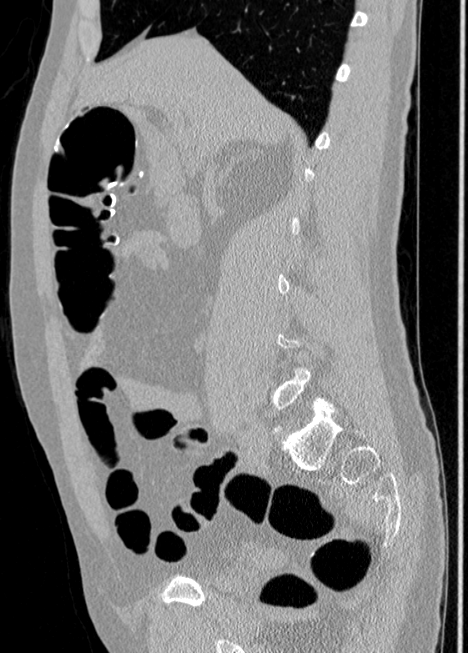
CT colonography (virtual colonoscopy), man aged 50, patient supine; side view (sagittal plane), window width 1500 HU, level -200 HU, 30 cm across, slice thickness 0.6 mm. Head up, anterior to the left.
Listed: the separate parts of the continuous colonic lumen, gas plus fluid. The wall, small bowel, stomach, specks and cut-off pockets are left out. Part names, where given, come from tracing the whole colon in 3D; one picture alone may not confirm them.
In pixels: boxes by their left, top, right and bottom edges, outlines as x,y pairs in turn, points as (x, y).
The plane lies 4 cm right of the midline. The open lumen of the colon shows in 6 places.
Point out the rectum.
(l=260, t=574, r=315, b=607), 1.9 cm wide, no fluid; (l=312, t=539, r=370, b=590), 3.0 cm wide, gas-filled, no fluid.
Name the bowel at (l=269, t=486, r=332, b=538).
Rectosigmoid region, 3.0 cm wide, gas-filled, no fluid.
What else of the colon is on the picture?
Transverse colon running into the hepatic flexure, (l=48, t=107, r=134, b=195), 3.9 cm wide, gas, with bright residue at its wall.
Transverse colon, (l=49, t=196, r=113, b=331), 3.2 cm wide, filled with gas.
Sigmoid colon near the rectum, outline (240,474,242,476,243,474,245,476,248,474,249,476,257,477,268,484,270,488,265,511,262,520,259,522,255,522,247,513,234,506,226,496,225,491,228,484), 2.3 cm wide, gas only.